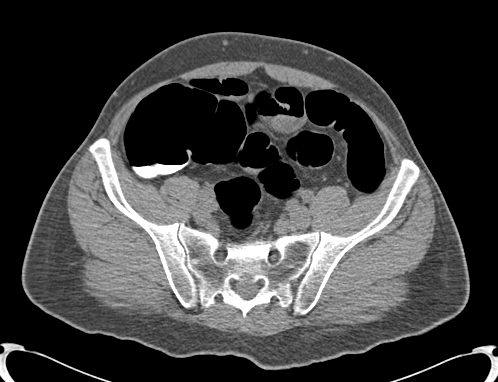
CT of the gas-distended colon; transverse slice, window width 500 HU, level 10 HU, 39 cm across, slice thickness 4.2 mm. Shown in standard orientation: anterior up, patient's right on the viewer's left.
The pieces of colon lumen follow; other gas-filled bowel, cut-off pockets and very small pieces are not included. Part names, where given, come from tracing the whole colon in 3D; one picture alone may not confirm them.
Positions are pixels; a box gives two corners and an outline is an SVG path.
The fluid lies against the posterior wall of the bowel, so the patient is supine.
Height: about 6 cm below the top of the iliac crests. Colon lumen: 5 pieces.
Colon, on the patient's right, at x1=125 y1=84 x2=245 y2=176: 4.8 cm wide, fluid fills about 5%, tagged (850 HU), up to 12 mm deep, fluid at x1=133 y1=161 x2=185 y2=176. Colon, near the midline, at x1=215 y1=179 x2=259 y2=214: 2.5 cm wide, filled with gas. Colon, near the midline, at x1=261 y1=163 x2=297 y2=193: 2.0 cm wide, gas only. Colon, on the patient's left, at x1=289 y1=132 x2=331 y2=165: 2.3 cm wide, gas-filled, no fluid. Colon, on the patient's left, at outline M321 91L344 96L371 122L382 144L383 161L382 175L371 189L359 188L349 176V142L344 136L347 127L336 128L339 120L336 116L329 118L325 124L314 122L309 117L306 98L311 93Z: 2.8 cm wide, no fluid.